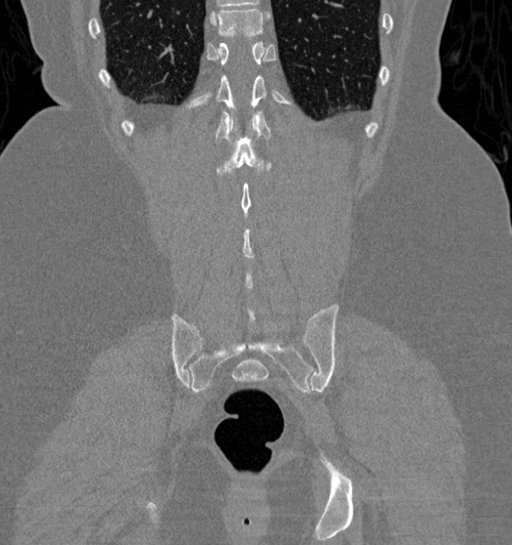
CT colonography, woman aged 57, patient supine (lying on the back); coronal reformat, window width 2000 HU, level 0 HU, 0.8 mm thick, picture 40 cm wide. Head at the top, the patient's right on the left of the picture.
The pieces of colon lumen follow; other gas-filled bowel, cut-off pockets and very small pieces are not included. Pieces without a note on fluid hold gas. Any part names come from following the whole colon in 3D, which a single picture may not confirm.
In pixels: boxes by their left, top, right and bottom edges, outlines as x,y pairs in turn, points as (x, y).
Colon lumen: one piece.
1. Rectum, near the midline: (l=215, t=390, r=283, b=470); 3.5 cm wide.